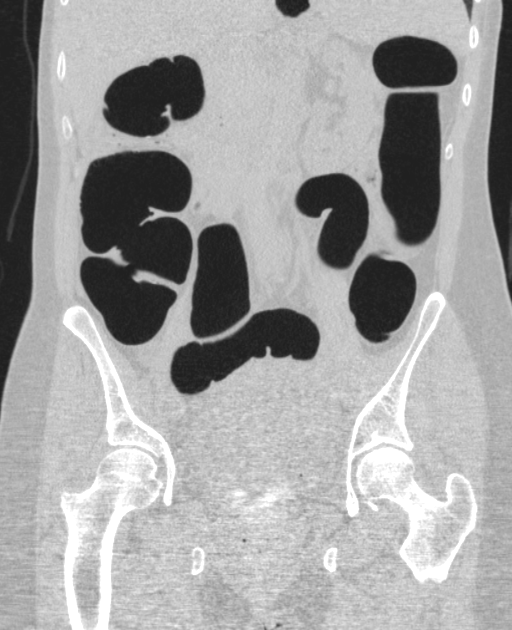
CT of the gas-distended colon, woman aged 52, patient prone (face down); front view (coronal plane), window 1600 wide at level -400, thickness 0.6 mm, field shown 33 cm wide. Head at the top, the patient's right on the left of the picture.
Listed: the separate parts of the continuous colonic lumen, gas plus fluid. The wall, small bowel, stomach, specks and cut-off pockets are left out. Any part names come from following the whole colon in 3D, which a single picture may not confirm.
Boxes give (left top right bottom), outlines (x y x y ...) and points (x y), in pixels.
The open lumen of the colon shows in 8 places.
Cecum near the ascending colon, on the patient's right, at (81 152 191 344): 4.4 cm wide, filled with gas. Transverse colon running into the hepatic flexure, on the patient's right, at (104 56 203 135): 3.6 cm wide, filled with gas. Sigmoid colon, across the midline, at outline (280 309 305 316 315 326 318 339 310 358 276 356 266 345 264 355 251 355 221 379 211 379 202 390 183 392 176 386 172 364 181 347 192 342 202 346 229 339 254 315): 2.8 cm wide, gas-filled, no fluid. Sigmoid colon, on the patient's right, at (191 225 248 336): 3.5 cm wide, filled with gas. Sigmoid colon, on the patient's left, at outline (329 174 343 174 352 179 362 190 367 204 364 237 344 267 326 262 320 253 322 230 333 208 325 207 318 216 309 216 297 203 303 184): 2.7 cm wide, gas-filled, no fluid. Sigmoid-descending junction, on the patient's left, at (350 256 414 341): 4.0 cm wide, filled with gas. Left colic (splenic) flexure, on the patient's left, at (373 36 455 86): 3.1 cm wide, no fluid. Transverse colon near the left colic (splenic) flexure, on the patient's left, at (380 93 439 242): 3.8 cm wide, no fluid.